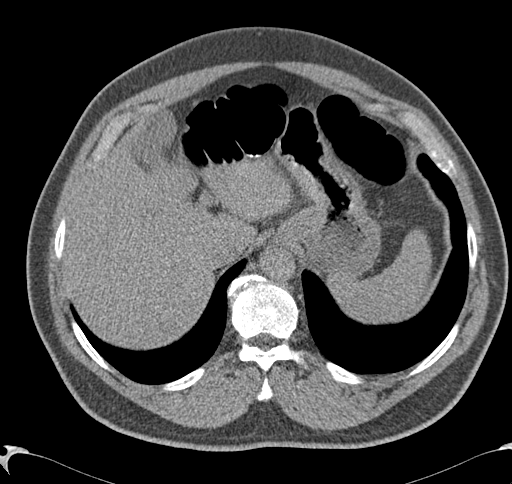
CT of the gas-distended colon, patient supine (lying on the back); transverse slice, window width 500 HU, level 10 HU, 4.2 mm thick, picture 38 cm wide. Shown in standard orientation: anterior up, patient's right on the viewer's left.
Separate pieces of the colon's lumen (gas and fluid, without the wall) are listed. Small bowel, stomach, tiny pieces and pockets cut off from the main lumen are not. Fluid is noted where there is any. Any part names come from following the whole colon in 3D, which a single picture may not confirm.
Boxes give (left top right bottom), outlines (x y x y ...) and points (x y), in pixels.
Level: about 15 cm above the iliac crests. 2 separate pieces of colon lumen.
1. Colon, near the midline: (186 87 284 159); 3.5 cm wide.
2. Colon, on the patient's left: outline (335 96 346 99 355 109 357 113 352 123 361 118 374 122 383 131 383 139 389 136 398 144 401 152 398 177 392 180 368 176 337 151 333 143 335 137 326 132 318 114 321 103); 3.2 cm wide.